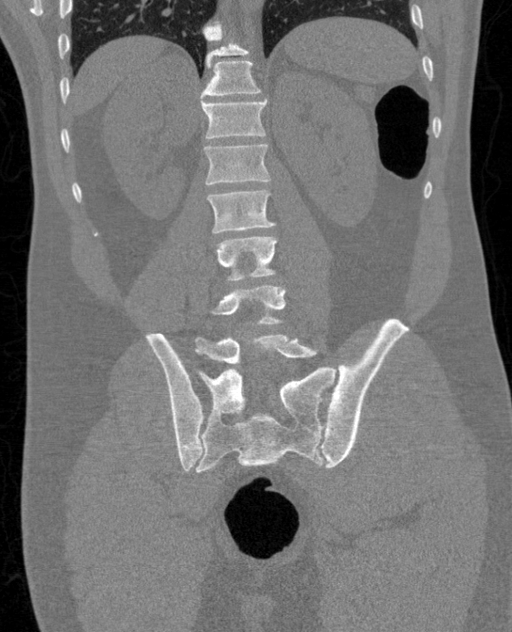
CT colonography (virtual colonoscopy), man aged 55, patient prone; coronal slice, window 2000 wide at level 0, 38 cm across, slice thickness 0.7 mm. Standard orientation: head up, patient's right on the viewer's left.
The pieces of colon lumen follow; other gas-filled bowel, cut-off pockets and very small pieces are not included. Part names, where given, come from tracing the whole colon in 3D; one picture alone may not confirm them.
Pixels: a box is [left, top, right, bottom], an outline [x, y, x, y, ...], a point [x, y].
2 separate pieces of colon lumen.
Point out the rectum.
Near the midline, [225, 479, 297, 558], 4.6 cm wide, gas-filled, no fluid.
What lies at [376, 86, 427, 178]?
Descending colon, 3.8 cm wide, gas-filled, no fluid.